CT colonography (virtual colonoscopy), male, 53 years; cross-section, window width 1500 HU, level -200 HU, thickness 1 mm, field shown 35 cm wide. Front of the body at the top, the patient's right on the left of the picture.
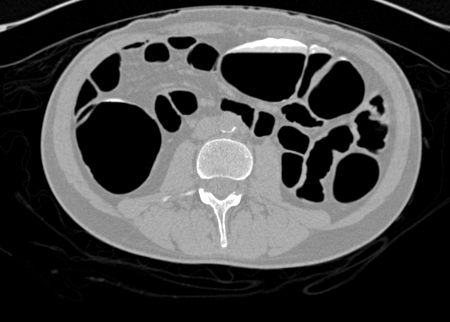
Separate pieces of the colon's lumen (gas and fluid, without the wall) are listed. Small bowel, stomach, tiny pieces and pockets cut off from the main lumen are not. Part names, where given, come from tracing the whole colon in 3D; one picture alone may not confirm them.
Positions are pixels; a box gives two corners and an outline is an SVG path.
The fluid lies against the anterior wall of the bowel, so the patient is prone (face down).
The slice lies about 4 cm above the top of the iliac crests. Colon lumen: 4 pieces.
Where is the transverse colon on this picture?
On the patient's left, x1=221 y1=37 x2=330 y2=100, 4.7 cm wide, fluid fills about 25%, contrast-tagged, about 520 HU, up to 16 mm deep, fluid at x1=230 y1=37 x2=329 y2=56; on the patient's left, x1=309 y1=61 x2=363 y2=118, 3.4 cm wide, filled with gas.
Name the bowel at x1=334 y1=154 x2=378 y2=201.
Descending colon, 3.1 cm wide, no fluid.
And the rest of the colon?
Cecum near the ascending colon, on the patient's right, x1=76 y1=102 x2=160 y2=193, 6.1 cm wide, gas, with bright residue at its wall.
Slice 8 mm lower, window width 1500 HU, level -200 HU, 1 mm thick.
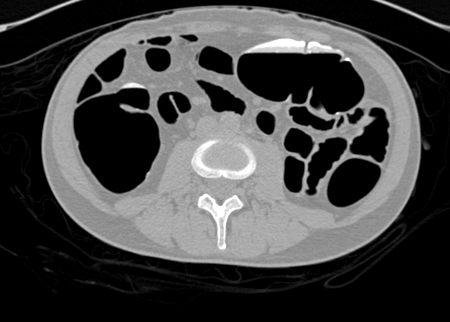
3 separate pieces of colon lumen.
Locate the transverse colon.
On the patient's left, x1=238 y1=38 x2=363 y2=113, 4.4 cm wide, 15% of it is fluid, tagged (490 HU), up to 16 mm deep, fluid at x1=244 y1=38 x2=343 y2=57.
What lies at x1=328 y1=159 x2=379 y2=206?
Descending colon, 3.0 cm wide, gas only.
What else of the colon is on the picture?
Cecum near the ascending colon, on the patient's right, x1=74 y1=84 x2=159 y2=192, 5.5 cm wide, under 5% fluid, tagged (470 HU), up to 4 mm deep, fluid at x1=124 y1=84 x2=142 y2=88.
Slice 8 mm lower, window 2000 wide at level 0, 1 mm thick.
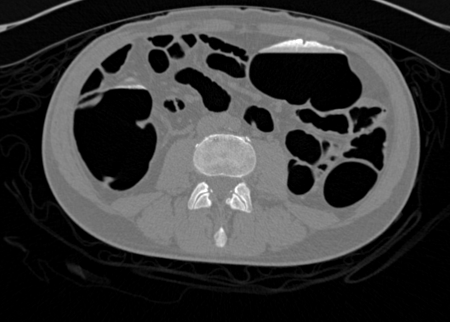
Colon lumen: 3 pieces.
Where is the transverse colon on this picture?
On the patient's left, x1=250 y1=38 x2=361 y2=110, 4.8 cm wide, fluid fills about 15%, tagged (560 HU), up to 13 mm deep, fluid at x1=260 y1=38 x2=342 y2=53.
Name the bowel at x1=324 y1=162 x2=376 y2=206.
Descending colon, 3.1 cm wide, gas only.
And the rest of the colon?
Cecum near the ascending colon, on the patient's right, x1=74 y1=84 x2=155 y2=189, 4.9 cm wide, under 5% fluid, contrast-tagged, about 340 HU, up to 5 mm deep, fluid at x1=116 y1=84 x2=144 y2=89.